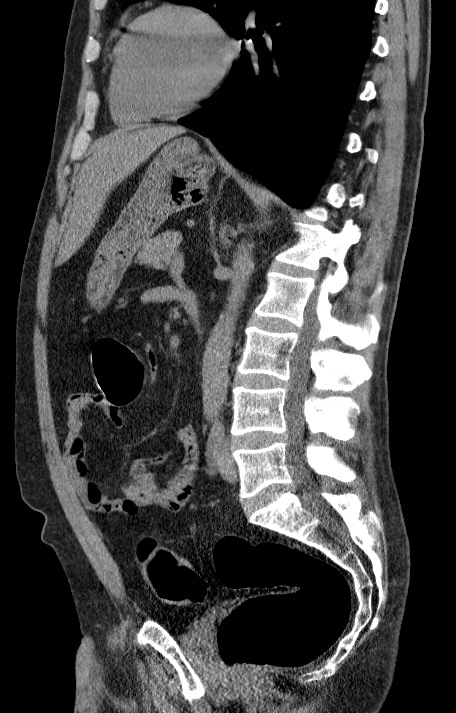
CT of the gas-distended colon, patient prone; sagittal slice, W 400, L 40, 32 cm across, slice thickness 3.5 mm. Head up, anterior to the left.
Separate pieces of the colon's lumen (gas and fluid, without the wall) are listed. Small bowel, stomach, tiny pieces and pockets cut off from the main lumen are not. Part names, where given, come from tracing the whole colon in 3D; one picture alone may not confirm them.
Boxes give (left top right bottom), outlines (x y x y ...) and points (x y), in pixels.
The plane lies 2 cm left of the midline. 4 separate pieces of colon lumen.
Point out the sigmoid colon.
(139 540 153 558), 0.8 cm wide, no fluid; outline (161 551 164 551 172 559 173 562 170 566 172 571 184 567 191 575 192 573 196 575 204 584 201 600 193 599 194 592 191 589 180 598 159 595 159 590 149 573), 2.0 cm wide, no fluid.
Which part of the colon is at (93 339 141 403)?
Transverse colon, 3.0 cm wide, gas-filled, no fluid.
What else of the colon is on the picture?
Rectum near the sigmoid colon, (215 538 349 665), 4.8 cm wide, gas-filled, no fluid.